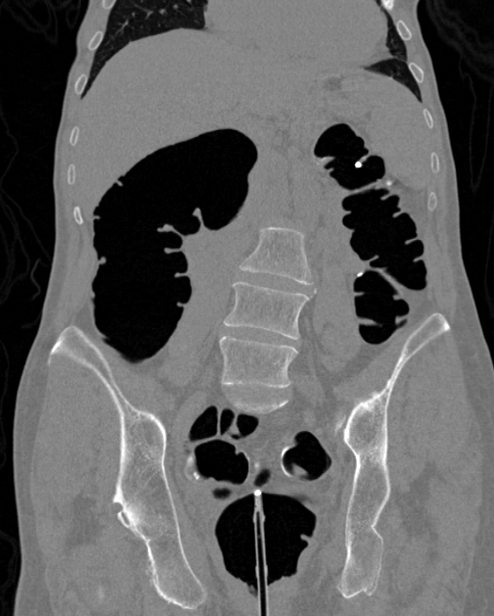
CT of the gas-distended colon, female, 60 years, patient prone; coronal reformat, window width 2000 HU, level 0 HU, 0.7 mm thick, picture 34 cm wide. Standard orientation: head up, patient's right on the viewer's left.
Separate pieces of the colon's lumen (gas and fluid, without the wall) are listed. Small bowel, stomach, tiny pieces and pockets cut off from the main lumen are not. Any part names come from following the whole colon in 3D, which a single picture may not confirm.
Positions are pixels; a box gives two corners and an outline is an SVG path.
The open lumen of the colon shows in 8 places.
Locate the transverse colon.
On the patient's left, outline M381 189L387 191L379 197L381 200L398 198L399 210L391 216L396 218L406 213L414 224L415 236L403 243L408 245L419 240L422 244V252L412 259L423 262L425 285L422 288L402 284L386 266L370 265L379 255L362 259L351 245L355 230L345 225L343 218L352 212L345 209L343 200Z, 3.0 cm wide, no fluid.
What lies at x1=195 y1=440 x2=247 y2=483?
Sigmoid colon, 2.5 cm wide, gas-filled; some tagged residue lies along the wall.
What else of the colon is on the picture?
Hepatic flexure running into the ascending colon, on the patient's right, outline M227 129L247 137L256 151L246 176L245 197L234 216L218 229L204 224L198 206L191 213L199 223L195 232L181 233L168 223L156 228L157 232H172L180 238L179 247L165 246L163 251L183 254L186 270L175 272L173 277L186 276L190 294L185 302L175 303L182 311L162 346L150 356L130 360L105 340L108 337L96 325L93 282L100 265L107 260L104 255L98 258L94 246V220L101 218L94 213L96 207L114 184L123 185L120 177L155 151Z, 5.6 cm wide, filled with gas.
Rectum, near the midline, x1=216 y1=494 x2=256 y2=589, 2.6 cm wide, gas-filled; some tagged residue lies along the wall.
Rectum, near the midline, x1=262 y1=493 x2=314 y2=583, 2.8 cm wide, gas, with bright residue at its wall.
Sigmoid colon, on the patient's left, outline M300 432H309L312 434L326 454L325 469L315 478H309L310 474L295 462H292L290 467L284 462L286 452L298 444L296 437Z, 1.9 cm wide, gas-filled; some tagged residue lies along the wall.
Descending colon running into the left colic (splenic) flexure, on the patient's left, outline M338 124L347 125L356 137L362 139L363 148L367 150L362 158L376 156L382 159L384 171L381 177L358 188L349 189L331 175L334 167L325 166L335 157L318 156L315 154V148L324 132Z, 2.5 cm wide, under 5% fluid, contrast-tagged, about 300 HU, fluid at x1=354 y1=156 x2=368 y2=168.
Junction of the sigmoid and descending colon, on the patient's left, outline M369 271L381 276L395 292L391 295L392 299L404 301L408 308L406 313L394 316L396 327L386 339L377 343L366 341L359 329L360 326L381 327L382 324L358 315L355 305V297L365 292L355 291L354 283Z, 2.2 cm wide, no fluid.